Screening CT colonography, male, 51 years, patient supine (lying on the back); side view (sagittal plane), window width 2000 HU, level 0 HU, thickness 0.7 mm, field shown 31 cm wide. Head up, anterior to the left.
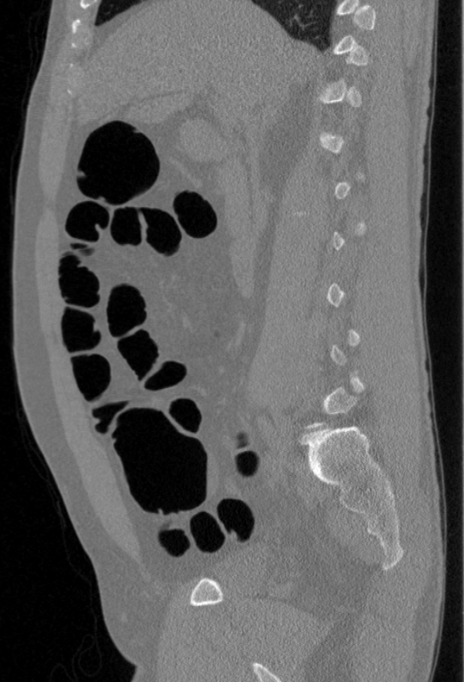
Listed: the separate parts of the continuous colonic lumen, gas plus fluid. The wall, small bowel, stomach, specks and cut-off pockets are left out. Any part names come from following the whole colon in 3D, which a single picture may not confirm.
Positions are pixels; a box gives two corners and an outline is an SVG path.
The plane lies 3 cm right of the midline. 3 separate pieces of colon lumen.
Transverse colon near the right colic (hepatic) flexure at x1=78 y1=121 x2=158 y2=204: 4.6 cm wide, filled with gas. Cecum at x1=113 y1=408 x2=217 y2=513: 5.1 cm wide, under 5% fluid, not tagged, about 0 HU, up to 9 mm deep, fluid at x1=205 y1=480 x2=217 y2=495. Sigmoid colon at x1=238 y1=452 x2=255 y2=474: 1.2 cm wide, gas-filled, no fluid.